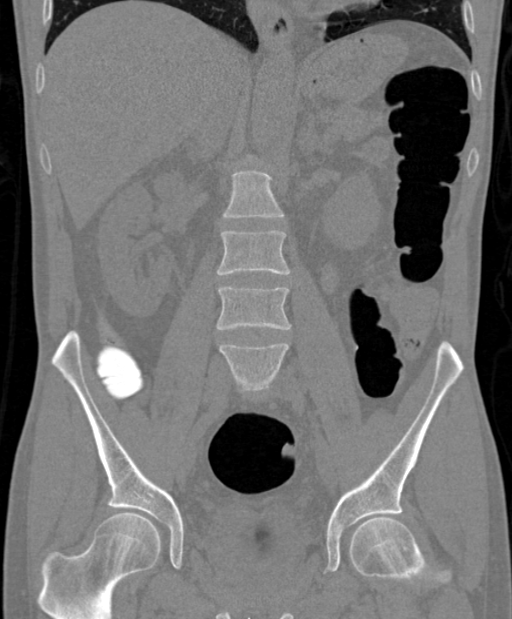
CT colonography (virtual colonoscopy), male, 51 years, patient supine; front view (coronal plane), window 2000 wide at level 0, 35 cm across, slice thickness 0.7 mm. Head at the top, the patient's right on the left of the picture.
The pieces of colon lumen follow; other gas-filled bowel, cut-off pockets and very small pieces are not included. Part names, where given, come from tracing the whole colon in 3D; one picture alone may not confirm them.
In pixels: boxes by their left, top, right and bottom edges, outlines as x,y pairs in turn, points as (x, y).
The open lumen of the colon shows in 4 places.
1. Cecum, on the patient's right: (l=97, t=346, r=141, b=397); 2.5 cm wide; filled with fluid, contrast-tagged, about 1050 HU.
2. Rectosigmoid region, near the midline: (l=209, t=413, r=293, b=492); 4.8 cm wide; no fluid.
3. Sigmoid-descending junction, on the patient's left: outline (357,289,373,298,379,315,375,324,389,332,395,350,392,356,401,364,397,380,385,396,368,395,359,380,356,365,359,345,352,329,350,307,352,295); 2.7 cm wide; no fluid.
4. Descending colon near the left colic (splenic) flexure, on the patient's left: (l=386, t=67, r=469, b=281); 4.4 cm wide; gas-filled, no fluid.